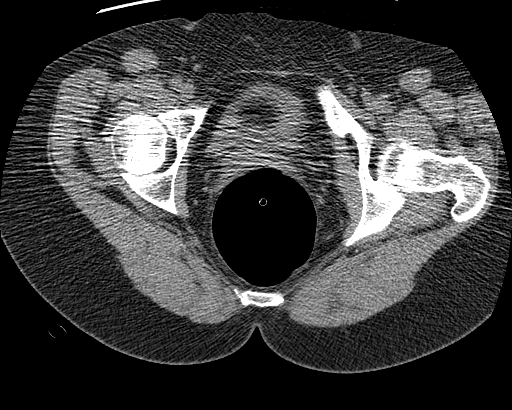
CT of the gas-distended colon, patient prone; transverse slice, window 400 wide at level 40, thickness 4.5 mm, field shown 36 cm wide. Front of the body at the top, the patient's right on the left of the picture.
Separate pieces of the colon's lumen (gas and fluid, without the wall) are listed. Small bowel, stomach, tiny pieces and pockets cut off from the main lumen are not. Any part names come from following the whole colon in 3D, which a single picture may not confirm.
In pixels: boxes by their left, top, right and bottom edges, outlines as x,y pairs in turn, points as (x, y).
The slice lies about 15 cm below the iliac crests. Colon lumen: one piece.
| Part | Side | Place | Width | Content |
| --- | --- | --- | --- | --- |
| rectum | near the midline | (l=213, t=170, r=315, b=284) | 7.1 cm | filled with gas |